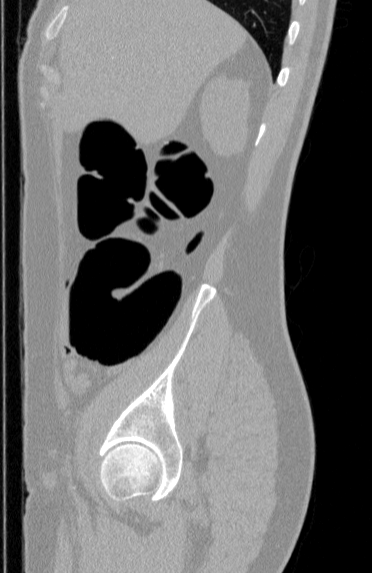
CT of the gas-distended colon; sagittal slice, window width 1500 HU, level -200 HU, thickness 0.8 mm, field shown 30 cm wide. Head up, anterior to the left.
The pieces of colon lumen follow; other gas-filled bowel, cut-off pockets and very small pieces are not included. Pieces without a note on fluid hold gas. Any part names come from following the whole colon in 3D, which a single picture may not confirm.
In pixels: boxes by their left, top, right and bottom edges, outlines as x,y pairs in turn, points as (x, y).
Position: prone (face down), as the fluid layers on the anterior side.
The plane lies 9 cm right of the midline. 6 separate pieces of colon lumen.
| Part | Place | Width | Content |
| --- | --- | --- | --- |
| cecum near the ascending colon | (l=62, t=239, r=180, b=364) | 5.1 cm | a little fluid, not tagged, about -10 HU, up to 7 mm deep, fluid at (l=62, t=297, r=70, b=343) |
| transverse colon | (l=78, t=122, r=146, b=239) | 4.0 cm | gas |
| ascending colon | outline (147,209,155,214,157,217,151,220,155,229,150,233,144,231,138,224,140,220,150,218,146,212) | 1.0 cm | gas |
| ascending colon | outline (151,193,153,193,178,217,171,219,161,214,151,203) | 0.8 cm | gas |
| ascending colon | (l=155, t=153, r=212, b=217) | 3.5 cm | gas |
| ascending colon | (l=163, t=142, r=185, b=153) | 0.8 cm | gas |